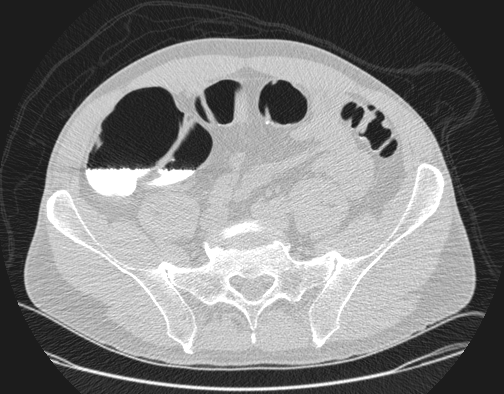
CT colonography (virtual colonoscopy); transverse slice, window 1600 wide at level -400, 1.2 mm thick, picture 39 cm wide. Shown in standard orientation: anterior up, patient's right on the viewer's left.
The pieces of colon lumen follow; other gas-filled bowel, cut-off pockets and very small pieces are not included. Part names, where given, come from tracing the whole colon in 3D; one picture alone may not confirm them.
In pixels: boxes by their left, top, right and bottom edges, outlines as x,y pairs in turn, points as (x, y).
Patient supine: fluid settles along the back wall.
Level: about 5 cm below the iliac crests. The open lumen of the colon shows in 8 places.
Loop of colon, on the patient's right, at outline (153,87,167,91,183,113,176,137,150,163,150,169,136,179,129,194,102,194,91,185,87,164,90,153,95,153,104,142,102,123,126,95): 5.2 cm wide, fluid fills about 20%, tagged (900 HU), up to 23 mm deep, fluid at (l=88, t=166, r=150, b=195). Loop of colon, on the patient's right, at outline (197,124,209,134,211,139,211,146,207,156,196,166,191,165,194,171,187,177,164,184,164,170,166,166,169,163,172,165,176,160,175,152): 2.1 cm wide, 25% of it is fluid, tagged bright, near 830 HU, up to 14 mm deep, fluid at (l=164, t=167, r=194, b=184). Loop of colon, on the patient's right, at (l=196, t=99, r=207, b=120): 0.4 cm wide, gas-filled, no fluid. Loop of colon, near the midline, at (l=205, t=80, r=238, b=123): 2.1 cm wide, gas-filled, no fluid. Loop of colon, on the patient's left, at (l=259, t=80, r=306, b=123): 2.8 cm wide, gas-filled, no fluid. Loop of colon, on the patient's left, at outline (351,102,355,104,355,110,360,107,363,111,362,116,355,126,352,126,353,119,351,115,347,118,344,118,342,116,344,107): 0.9 cm wide, filled with gas. Loop of colon, on the patient's left, at outline (378,111,383,116,383,119,379,123,380,125,383,129,388,129,390,134,374,149,372,148,373,144,371,143,371,141,365,135,363,135,367,130,369,123,377,117,376,114): 1.4 cm wide, gas only. Loop of colon, on the patient's left, at (l=380, t=140, r=396, b=156): 0.7 cm wide, gas-filled, no fluid.